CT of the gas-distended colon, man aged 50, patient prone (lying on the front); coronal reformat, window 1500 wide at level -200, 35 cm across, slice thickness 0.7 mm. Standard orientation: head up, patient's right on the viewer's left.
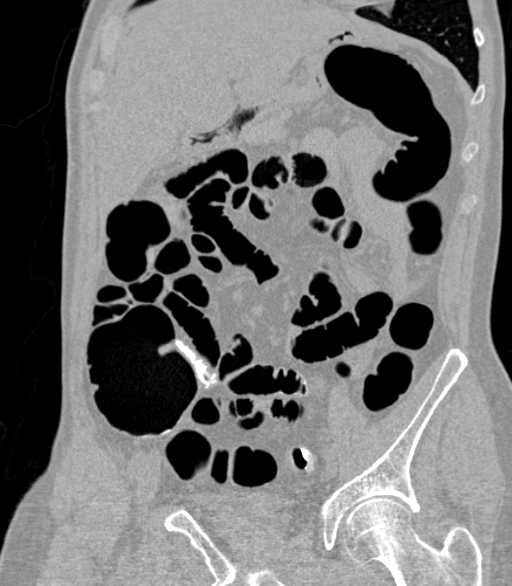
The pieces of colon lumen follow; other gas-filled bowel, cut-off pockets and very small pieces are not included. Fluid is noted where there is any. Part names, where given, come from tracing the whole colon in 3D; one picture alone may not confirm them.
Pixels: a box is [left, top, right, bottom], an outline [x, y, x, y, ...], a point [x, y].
10 separate pieces of colon lumen.
1. Cecum near the ascending colon, on the patient's right: [88, 305, 196, 434]; 5.5 cm wide; gas, with bright residue at its wall.
2. Transverse colon, on the patient's right: [106, 201, 169, 281]; 3.2 cm wide.
3. Sigmoid colon, on the patient's right: [166, 432, 209, 479]; 2.4 cm wide.
4. Sigmoid colon, on the patient's right: [212, 451, 227, 482]; 1.0 cm wide.
5. Sigmoid colon, near the midline: [234, 447, 276, 486]; 2.2 cm wide.
6. Sigmoid colon, near the midline: [293, 449, 305, 468]; 0.7 cm wide; gas, with bright residue at its wall.
7. Transverse colon, on the patient's left: outline [342, 46, 396, 55, 410, 64, 424, 83, 433, 107, 447, 126, 450, 146, 444, 173, 427, 190, 404, 200, 384, 197, 376, 190, 375, 175, 379, 171, 383, 174, 390, 160, 398, 163, 397, 151, 408, 149, 403, 142, 415, 143, 419, 137, 389, 128, 371, 109, 347, 100, 333, 88, 325, 62, 333, 50]; 4.1 cm wide.
8. Sigmoid colon near the descending colon, on the patient's left: outline [394, 352, 404, 354, 410, 361, 412, 367, 409, 383, 403, 392, 397, 394, 397, 398, 391, 404, 378, 410, 371, 410, 366, 405, 363, 396, 366, 378, 368, 375, 377, 375, 379, 373, 378, 366, 383, 358]; 2.2 cm wide.
9. Junction of the sigmoid and descending colon, on the patient's left: [390, 303, 432, 349]; 2.6 cm wide.
10. Descending colon, on the patient's left: [408, 201, 440, 253]; 2.0 cm wide.